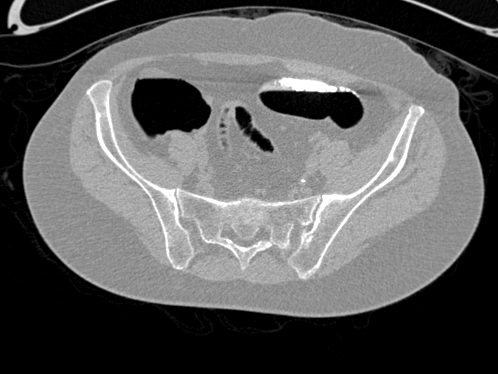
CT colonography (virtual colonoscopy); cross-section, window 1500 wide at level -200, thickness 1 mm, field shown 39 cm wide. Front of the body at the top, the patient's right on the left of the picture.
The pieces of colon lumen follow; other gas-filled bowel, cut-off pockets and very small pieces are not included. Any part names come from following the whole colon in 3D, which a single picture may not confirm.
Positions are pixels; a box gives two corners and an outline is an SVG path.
Patient prone (face down): fluid settles along the front wall.
The slice lies about 5 cm below the iliac crests. Colon lumen: 2 pieces.
1. Cecum, on the patient's right: x1=132 y1=69 x2=210 y2=135; 4.2 cm wide; about 5% fluid, untagged (-10 HU), up to 9 mm deep, fluid at x1=141 y1=69 x2=165 y2=79.
2. Sigmoid colon near the descending colon, on the patient's left: x1=261 y1=78 x2=362 y2=127; 3.0 cm wide; fluid fills about 30%, tagged bright, near 1290 HU, up to 13 mm deep, fluid at x1=261 y1=78 x2=353 y2=94.
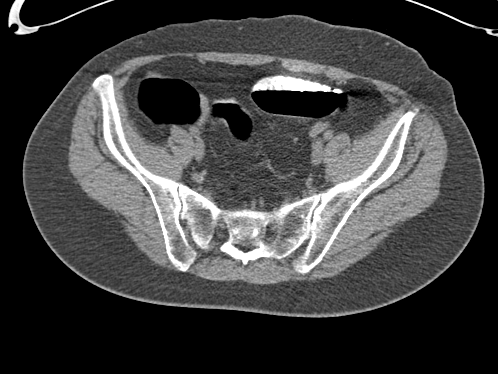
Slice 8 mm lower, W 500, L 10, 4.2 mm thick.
Colon lumen: 3 pieces.
1. Cecum, on the patient's right: x1=140 y1=79 x2=197 y2=121; 3.2 cm wide; gas only.
2. Sigmoid colon, near the midline: outline M218 101L234 102L229 104L235 106L246 119L247 125L243 129L242 133H237L233 129L228 119L221 112H218L217 106L220 104L217 102Z; 1.2 cm wide; gas-filled, no fluid.
3. Sigmoid colon near the descending colon, on the patient's left: x1=253 y1=76 x2=343 y2=116; 2.8 cm wide; 35% of it is fluid, tagged (1090 HU), up to 16 mm deep, fluid at x1=253 y1=76 x2=341 y2=95.
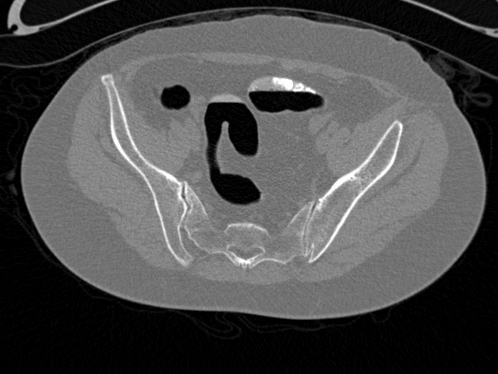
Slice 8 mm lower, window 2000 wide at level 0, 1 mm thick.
Colon lumen: 3 pieces.
1. Cecum, on the patient's right: x1=162 y1=86 x2=189 y2=108; 1.6 cm wide; gas only.
2. Sigmoid colon, near the midline: outline M226 94L239 98L252 115L256 125V149L253 154L237 150L229 135V122L223 120L213 145L212 160L220 174L237 175L254 185L259 196L246 203L224 198L211 179L205 116L210 100Z; 2.1 cm wide; fluid fills about 5%, tagged bright, near 290 HU, up to 8 mm deep, fluid at x1=210 y1=94 x2=242 y2=103.
3. Sigmoid colon, near the midline: x1=249 y1=77 x2=321 y2=111; 2.7 cm wide; 40% of it is fluid, tagged bright, near 680 HU, up to 14 mm deep, fluid at x1=249 y1=77 x2=316 y2=94.